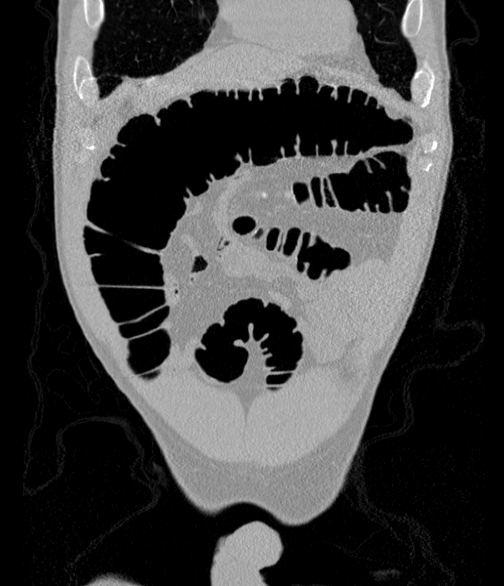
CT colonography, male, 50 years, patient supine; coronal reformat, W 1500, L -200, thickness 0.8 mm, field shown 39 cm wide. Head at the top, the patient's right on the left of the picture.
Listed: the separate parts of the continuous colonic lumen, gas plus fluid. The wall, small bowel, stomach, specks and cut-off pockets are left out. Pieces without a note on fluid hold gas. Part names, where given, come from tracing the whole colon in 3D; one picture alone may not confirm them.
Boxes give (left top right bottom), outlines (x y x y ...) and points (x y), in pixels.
Colon lumen: 13 pieces.
1. Colonic loop, across the midline: outline (308 76 316 81 317 94 324 86 332 88 334 100 341 86 348 87 347 103 353 90 366 94 364 106 374 98 377 110 410 127 411 138 373 144 356 154 347 152 347 139 343 154 337 154 332 138 330 154 319 154 316 143 314 155 303 155 298 132 295 154 286 156 281 144 281 157 267 164 255 164 249 147 246 162 237 152 233 158 239 165 231 174 216 178 209 172 207 189 197 195 185 187 185 208 162 248 129 243 158 256 162 285 97 282 91 258 102 254 87 252 85 227 112 235 88 218 88 204 93 182 111 178 101 166 116 158 115 145 127 146 118 134 131 119 149 115 160 126 161 110 178 100 191 109 190 96 202 91 227 97 231 91 236 100 238 91 248 92 249 101 257 91 261 101 263 90 274 88 278 95 291 79 298 95 301 78); 6.2 cm wide.
2. Colonic loop, on the patient's right: (100 288 164 322); 2.5 cm wide.
3. Colonic loop, on the patient's right: outline (166 306 168 307 167 315 156 327 128 337 122 335 120 331 120 326 138 323 150 316 155 311); 1.1 cm wide.
4. Colonic loop, on the patient's right: (129 330 169 373); 2.5 cm wide.
5. Colonic loop, across the midline: outline (250 298 260 300 264 308 274 304 294 320 291 332 301 336 300 357 293 369 272 370 276 366 266 362 273 354 264 353 268 347 261 346 269 333 255 339 254 324 249 322 248 338 245 341 236 338 232 342 247 352 242 371 228 381 220 380 201 366 196 350 207 348 202 342 204 334 214 324 224 326 225 312 230 306); 3.0 cm wide.
6. Colonic loop, near the midline: (233 217 254 234); 1.4 cm wide.
7. Colonic loop, near the midline: (267 228 278 249); 0.7 cm wide.
8. Colonic loop, near the midline: (267 373 290 383); 0.7 cm wide.
9. Colonic loop, on the patient's left: outline (291 228 297 228 299 233 294 248 289 254 287 254 284 253 284 246 287 240 288 232); 0.8 cm wide.
10. Colonic loop, on the patient's left: (294 183 308 201); 1.1 cm wide.
11. Colonic loop, on the patient's left: outline (306 233 309 236 306 245 307 248 316 244 318 238 333 250 339 248 345 251 348 254 349 260 347 264 342 268 333 268 328 274 328 269 323 267 315 279 310 278 308 275 309 261 303 261 302 270 299 270 297 264 298 255 303 244 303 237); 1.9 cm wide.
12. Colonic loop, on the patient's left: (311 178 321 206); 0.6 cm wide.
13. Colonic loop, on the patient's left: (329 152 409 212); 2.6 cm wide.